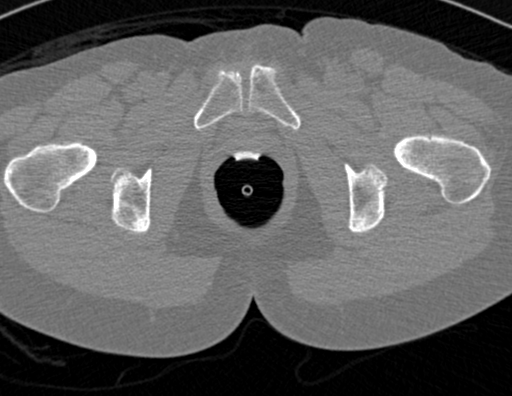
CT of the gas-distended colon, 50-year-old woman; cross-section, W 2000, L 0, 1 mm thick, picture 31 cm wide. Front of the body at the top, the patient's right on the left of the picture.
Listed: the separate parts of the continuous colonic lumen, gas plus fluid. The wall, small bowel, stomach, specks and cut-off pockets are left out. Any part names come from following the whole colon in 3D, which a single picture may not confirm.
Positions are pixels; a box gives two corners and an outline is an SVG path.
Position: prone, as the fluid layers on the front side.
Height: about 16 cm below the top of the iliac crests. One piece of colon lumen.
1. Rectum, near the midline: x1=215 y1=150 x2=282 y2=226; 3.9 cm wide; fluid fills about 5%, tagged (740 HU), up to 7 mm deep, fluid at x1=232 y1=150 x2=257 y2=161.
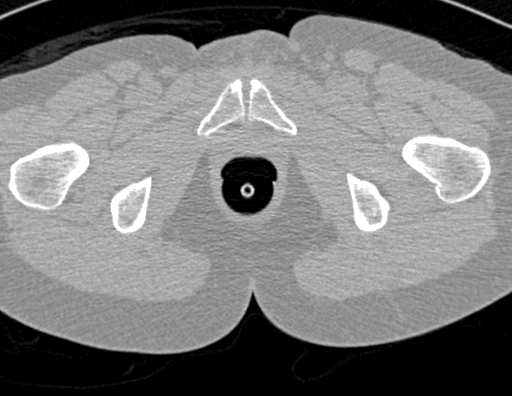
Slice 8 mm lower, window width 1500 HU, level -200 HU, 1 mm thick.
The open lumen of the colon shows in one place.
1. Rectum, near the midline: x1=222 y1=158 x2=275 y2=212; 2.9 cm wide; gas-filled, no fluid.
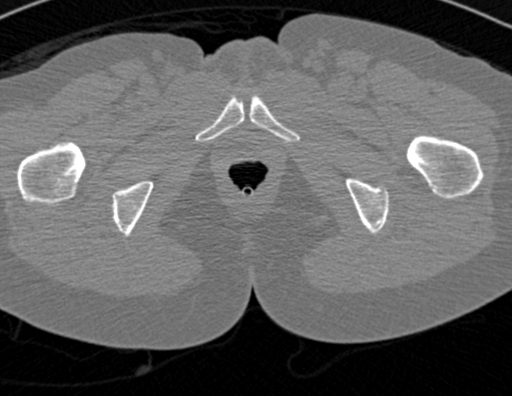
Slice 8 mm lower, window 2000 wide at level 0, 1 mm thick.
One piece of colon lumen.
1. Rectum, near the midline: x1=229 y1=163 x2=266 y2=188; 1.3 cm wide; gas only.